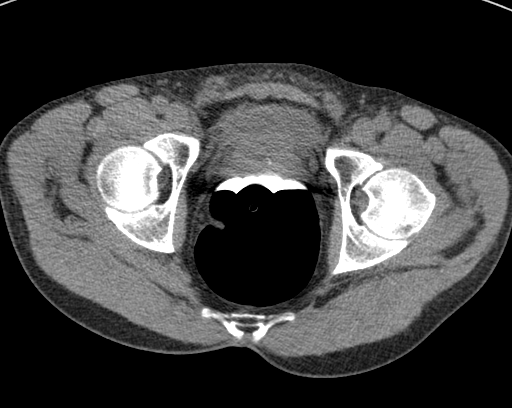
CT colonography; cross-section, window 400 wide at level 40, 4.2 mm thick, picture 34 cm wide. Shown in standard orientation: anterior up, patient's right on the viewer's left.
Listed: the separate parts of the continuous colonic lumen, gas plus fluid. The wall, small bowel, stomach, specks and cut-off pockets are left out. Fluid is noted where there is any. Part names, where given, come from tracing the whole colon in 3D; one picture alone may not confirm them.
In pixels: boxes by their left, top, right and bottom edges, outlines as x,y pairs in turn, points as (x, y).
Position: prone, as the fluid layers on the front side.
Height: about 15 cm below the iliac crests. One piece of colon lumen.
Rectum, near the midline, at (l=196, t=176, r=318, b=304): 6.4 cm wide, 10% of it is fluid, contrast-tagged, about 500 HU, up to 14 mm deep, fluid at (l=216, t=176, r=307, b=196).